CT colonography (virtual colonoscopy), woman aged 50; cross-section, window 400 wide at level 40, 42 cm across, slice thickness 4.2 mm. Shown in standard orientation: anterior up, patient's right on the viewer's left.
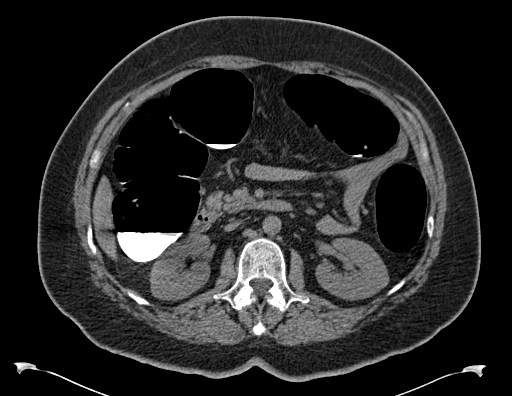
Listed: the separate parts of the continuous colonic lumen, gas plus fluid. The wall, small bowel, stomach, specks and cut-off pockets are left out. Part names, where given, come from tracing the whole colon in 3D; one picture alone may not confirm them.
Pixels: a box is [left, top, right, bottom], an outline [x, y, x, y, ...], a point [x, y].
Patient supine (lying on the back): fluid settles along the back wall.
Height: about 10 cm above the top of the iliac crests. Colon lumen: 4 pieces.
1. Transverse colon running into the hepatic flexure, on the patient's right: [114, 102, 206, 261]; 4.4 cm wide; about 15% fluid, tagged (830 HU), up to 26 mm deep, fluid at [118, 230, 182, 261].
2. Transverse colon, on the patient's right: [172, 70, 252, 148]; 5.7 cm wide; a little fluid, contrast-tagged, about 950 HU, up to 5 mm deep, fluid at [209, 143, 231, 148].
3. Transverse colon, on the patient's left: outline [301, 75, 308, 76, 307, 85, 314, 76, 322, 76, 378, 102, 396, 122, 393, 141, 382, 151, 369, 155, 365, 154, 370, 149, 366, 142, 357, 153, 346, 150, 333, 133, 330, 138, 327, 136, 314, 120, 309, 121, 289, 102, 286, 85]; 4.1 cm wide; filled with gas.
4. Descending colon, on the patient's left: [377, 166, 425, 249]; 4.0 cm wide; gas-filled, no fluid.